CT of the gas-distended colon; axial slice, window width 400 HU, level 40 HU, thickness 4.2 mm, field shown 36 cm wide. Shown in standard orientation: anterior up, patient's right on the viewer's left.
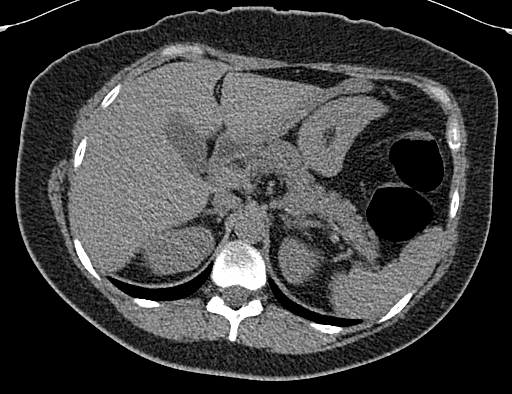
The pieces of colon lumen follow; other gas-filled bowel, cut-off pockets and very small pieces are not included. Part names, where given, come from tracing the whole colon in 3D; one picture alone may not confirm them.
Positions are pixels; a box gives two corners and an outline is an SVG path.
Position: prone (lying on the front), as the fluid layers on the anterior side.
The slice lies about 16 cm above the iliac crests. 2 separate pieces of colon lumen.
Descending colon near the left colic (splenic) flexure, on the patient's left, at x1=368 y1=189 x2=430 y2=239: 3.5 cm wide, no fluid. Transverse colon near the left colic (splenic) flexure, on the patient's left, at x1=391 y1=132 x2=441 y2=190: 2.9 cm wide, 15% of it is fluid, not tagged, about 20 HU, up to 8 mm deep, fluid at x1=400 y1=132 x2=433 y2=142.